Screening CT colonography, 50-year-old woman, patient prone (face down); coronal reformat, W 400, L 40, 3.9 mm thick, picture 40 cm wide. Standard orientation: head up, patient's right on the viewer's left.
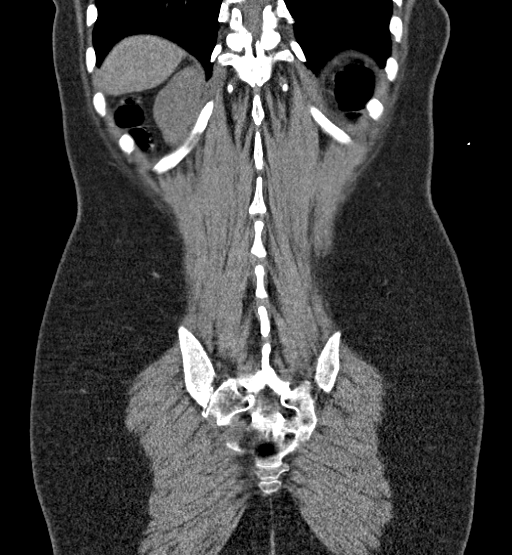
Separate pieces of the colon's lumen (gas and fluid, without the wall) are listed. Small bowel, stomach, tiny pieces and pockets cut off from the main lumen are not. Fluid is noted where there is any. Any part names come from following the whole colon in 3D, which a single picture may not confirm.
In pixels: boxes by their left, top, right and bottom edges, outlines as x,y pairs in turn, points as (x, y).
2 separate pieces of colon lumen.
1. Hepatic flexure running into the ascending colon, on the patient's right: (l=118, t=106, r=138, b=126); 1.4 cm wide.
2. Descending colon near the splenic flexure, on the patient's left: (l=337, t=69, r=370, b=109); 2.3 cm wide.